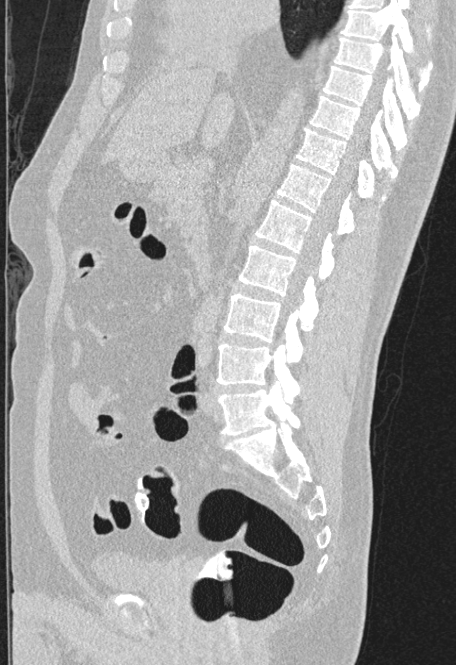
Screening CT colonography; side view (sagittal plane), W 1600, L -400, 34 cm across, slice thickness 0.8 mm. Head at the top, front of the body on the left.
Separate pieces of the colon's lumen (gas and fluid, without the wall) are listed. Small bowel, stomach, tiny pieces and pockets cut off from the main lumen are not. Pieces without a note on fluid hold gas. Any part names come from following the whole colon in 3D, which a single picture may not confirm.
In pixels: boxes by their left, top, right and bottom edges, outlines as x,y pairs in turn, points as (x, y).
The fluid lies against the front wall of the bowel, so the patient is prone (face down).
The plane lies in the midline. The open lumen of the colon shows in 4 places.
Transverse colon at (l=80, t=254, r=93, b=266): 0.7 cm wide. Sigmoid colon at (l=135, t=476, r=179, b=537): 2.7 cm wide, 20% of it is fluid, contrast-tagged, about 580 HU, up to 11 mm deep, fluid at (l=135, t=478, r=149, b=518). Rectum at outline (234,552,287,570,292,578,290,591,279,608,259,619,237,616,231,610,214,619,204,619,193,607,193,589,205,578,227,582,222,585,226,585,222,589,223,600,232,605,233,591,229,581,234,571,228,566,233,565,230,556): 4.0 cm wide, gas-filled; some tagged residue lies along the wall. Upper rectum or lowest sigmoid colon at outline (220,489,240,493,280,518,298,537,303,551,301,560,288,565,249,546,245,541,246,520,224,540,215,541,203,535,199,528,201,504,210,493): 3.3 cm wide.